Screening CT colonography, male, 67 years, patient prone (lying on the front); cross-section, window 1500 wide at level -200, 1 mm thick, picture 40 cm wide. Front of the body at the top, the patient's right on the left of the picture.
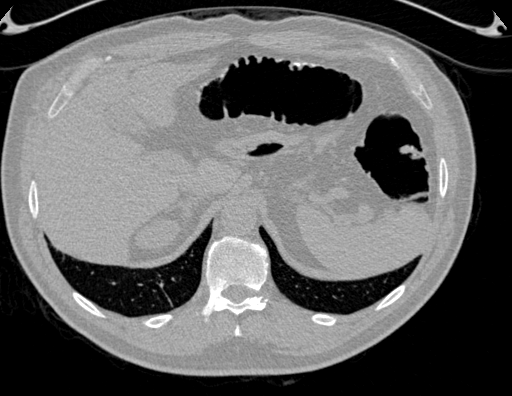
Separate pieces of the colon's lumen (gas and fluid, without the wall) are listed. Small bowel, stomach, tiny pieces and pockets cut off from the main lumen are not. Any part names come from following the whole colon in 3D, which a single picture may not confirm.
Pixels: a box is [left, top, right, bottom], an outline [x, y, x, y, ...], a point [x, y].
The slice lies about 17 cm above the iliac crests. The open lumen of the colon shows in 2 places.
Transverse colon, on the patient's left, at [200, 56, 361, 124]: 4.3 cm wide, gas-filled; some tagged residue lies along the wall. Splenic flexure, on the patient's left, at outline [380, 116, 387, 119, 400, 117, 409, 123, 421, 150, 408, 143, 397, 149, 401, 155, 410, 154, 408, 157, 412, 160, 424, 160, 427, 190, 391, 197, 384, 192, 371, 171, 363, 168, 355, 155, 356, 148, 365, 146, 368, 127]: 3.1 cm wide, gas only.